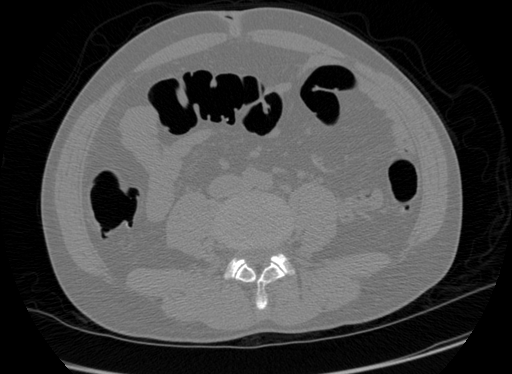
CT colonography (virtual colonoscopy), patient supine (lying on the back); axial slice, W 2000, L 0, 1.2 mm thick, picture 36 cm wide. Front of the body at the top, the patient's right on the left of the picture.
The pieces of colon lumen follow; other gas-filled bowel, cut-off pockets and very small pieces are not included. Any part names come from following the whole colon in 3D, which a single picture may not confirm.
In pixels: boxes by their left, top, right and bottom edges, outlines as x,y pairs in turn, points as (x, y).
Level: about 2 cm above the iliac crests. The open lumen of the colon shows in 3 places.
| Part | Side | Place | Width | Content |
| --- | --- | --- | --- | --- |
| ascending colon | on the patient's right | outline (102,172,111,173,116,179,117,187,124,195,128,195,130,188,136,190,137,194,134,195,135,208,130,226,128,220,122,219,114,227,102,230,103,227,95,216,91,198,91,191,96,184,95,180) | 2.5 cm | gas-filled, no fluid |
| transverse colon | on the patient's right | outline (197,71,211,75,210,88,217,86,216,77,219,75,235,75,242,84,245,77,253,77,258,96,232,109,234,121,231,124,227,122,229,117,223,114,218,121,211,120,209,113,206,119,203,118,199,104,194,102,191,105,196,118,194,125,185,132,173,133,161,121,149,94,159,82,174,79,177,82,174,89,176,99,186,109,189,99,183,77,186,73,191,77) | 2.1 cm | no fluid |
| descending colon | on the patient's left | (l=389, t=160, r=416, b=201) | 1.8 cm | no fluid |